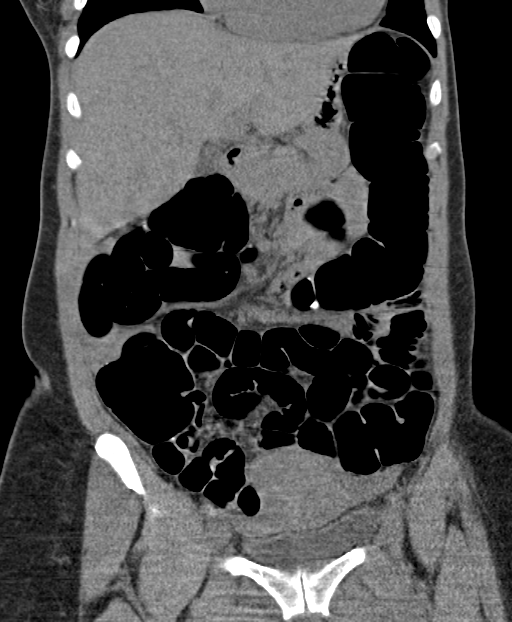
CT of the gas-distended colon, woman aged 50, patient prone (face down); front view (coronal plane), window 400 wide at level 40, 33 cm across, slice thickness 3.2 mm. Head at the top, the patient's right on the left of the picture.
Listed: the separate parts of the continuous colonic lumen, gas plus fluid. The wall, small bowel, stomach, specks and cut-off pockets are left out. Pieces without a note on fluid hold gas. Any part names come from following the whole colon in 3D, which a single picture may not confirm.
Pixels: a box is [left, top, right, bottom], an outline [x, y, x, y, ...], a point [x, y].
The open lumen of the colon shows in 8 places.
1. Cecum, on the patient's right: outline [137, 337, 147, 339, 134, 352, 148, 351, 161, 343, 178, 355, 191, 383, 191, 387, 177, 392, 180, 399, 193, 392, 204, 397, 197, 402, 188, 400, 191, 415, 183, 426, 162, 440, 148, 441, 138, 435, 107, 404, 97, 384, 100, 372, 122, 360, 126, 344]; 4.5 cm wide.
2. Transverse colon near the hepatic flexure, on the patient's right: [151, 175, 246, 252]; 3.9 cm wide.
3. Transverse colon, on the patient's left: [294, 282, 312, 306]; 1.1 cm wide.
4. Left colic (splenic) flexure running into the transverse colon, on the patient's left: outline [347, 76, 404, 79, 409, 82, 405, 87, 416, 87, 422, 98, 422, 122, 414, 129, 417, 137, 408, 143, 419, 144, 425, 166, 425, 247, 419, 278, 410, 291, 374, 303, 369, 297, 365, 306, 327, 306, 319, 298, 316, 283, 318, 271, 324, 265, 346, 256, 353, 261, 354, 247, 360, 240, 370, 240, 383, 250, 387, 247, 369, 229, 373, 221, 369, 203, 374, 180, 365, 176, 353, 160, 351, 130, 359, 121, 350, 117, 344, 98, 343, 82]; 4.0 cm wide.
5. Sigmoid colon, on the patient's left: [320, 209, 335, 225]; 0.7 cm wide.
6. Sigmoid colon, on the patient's left: outline [413, 392, 426, 394, 431, 406, 417, 455, 410, 460, 383, 463, 381, 451, 373, 446, 371, 450, 378, 465, 373, 471, 353, 471, 345, 467, 336, 432, 343, 417, 356, 414, 365, 427, 368, 420, 363, 409, 368, 405, 381, 405, 390, 409, 393, 421, 401, 427, 407, 419, 400, 415, 397, 405]; 2.2 cm wide.
7. Left colic (splenic) flexure, on the patient's left: [349, 34, 427, 73]; 2.1 cm wide.
8. Sigmoid colon, on the patient's left: [414, 374, 428, 387]; 0.8 cm wide.